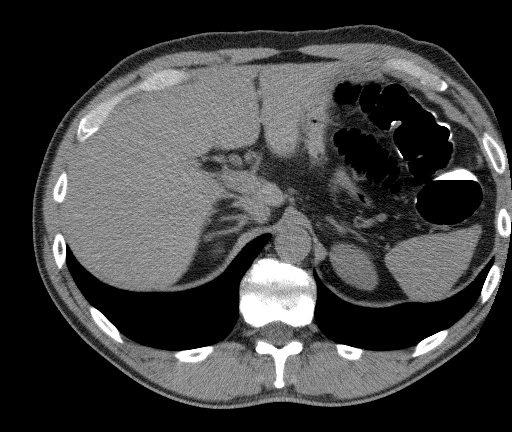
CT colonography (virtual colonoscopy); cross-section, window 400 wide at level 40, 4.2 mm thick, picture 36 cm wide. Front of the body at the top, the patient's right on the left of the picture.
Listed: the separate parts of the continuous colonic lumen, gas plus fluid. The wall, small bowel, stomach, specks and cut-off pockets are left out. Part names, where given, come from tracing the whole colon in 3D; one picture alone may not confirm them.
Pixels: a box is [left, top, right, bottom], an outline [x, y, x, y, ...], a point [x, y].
The fluid lies against the front wall of the bowel, so the patient is prone (lying on the front).
Level: about 17 cm above the iliac crests. Colon lumen: 3 pieces.
1. Transverse colon, on the patient's left: [361, 88, 377, 107]; 0.9 cm wide; gas-filled, no fluid.
2. Left colic (splenic) flexure running into the transverse colon, on the patient's left: outline [392, 85, 402, 88, 405, 96, 417, 104, 410, 114, 420, 109, 428, 113, 435, 124, 448, 131, 445, 139, 450, 146, 447, 158, 425, 175, 416, 174, 412, 165, 427, 153, 421, 151, 405, 157, 395, 139, 397, 130, 409, 115, 394, 118, 387, 126, 375, 119, 374, 113, 382, 94]; 2.6 cm wide; gas-filled; some tagged residue lies along the wall.
3. Descending colon near the left colic (splenic) flexure, on the patient's left: [418, 171, 480, 222]; 3.3 cm wide; fluid fills about 15%, contrast-tagged, about 1090 HU, up to 8 mm deep, fluid at [436, 171, 474, 181].
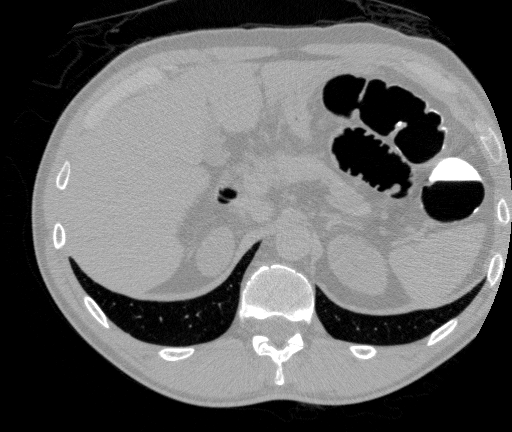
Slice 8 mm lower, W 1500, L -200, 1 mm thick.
2 separate pieces of colon lumen.
1. Transverse colon near the left colic (splenic) flexure, on the patient's left: outline [345, 75, 364, 80, 357, 95, 358, 103, 373, 80, 383, 82, 386, 89, 399, 87, 423, 102, 424, 114, 439, 116, 436, 130, 443, 134, 440, 148, 427, 159, 413, 162, 395, 142, 398, 133, 408, 125, 406, 121, 398, 120, 387, 134, 381, 134, 362, 120, 358, 107, 348, 115, 329, 109, 324, 102, 324, 88, 332, 79]; 2.9 cm wide; gas, with bright residue at its wall.
2. Descending colon near the left colic (splenic) flexure, on the patient's left: [422, 158, 483, 220]; 3.6 cm wide; fluid fills about 35%, tagged bright, near 1980 HU, up to 19 mm deep, fluid at [429, 158, 480, 184].
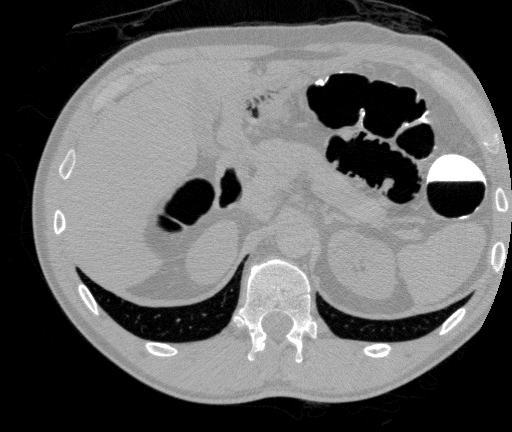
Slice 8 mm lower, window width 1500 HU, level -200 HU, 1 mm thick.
5 separate pieces of colon lumen.
1. Right colic (hepatic) flexure, on the patient's right: [160, 216, 180, 230]; 0.7 cm wide; filled with gas.
2. Transverse colon running into the right colic (hepatic) flexure, on the patient's right: [166, 179, 213, 224]; 2.4 cm wide; no fluid.
3. Transverse colon, on the patient's left: outline [335, 74, 355, 74, 370, 84, 380, 81, 412, 89, 414, 102, 418, 104, 423, 100, 424, 110, 418, 117, 402, 121, 388, 137, 364, 126, 366, 110, 362, 106, 354, 123, 337, 128, 327, 126, 310, 107, 307, 91, 311, 86, 324, 86]; 3.1 cm wide; gas, with bright residue at its wall.
4. Transverse colon near the left colic (splenic) flexure, on the patient's left: [397, 124, 433, 158]; 2.0 cm wide; gas-filled; some tagged residue lies along the wall.
5. Descending colon near the left colic (splenic) flexure, on the patient's left: [427, 155, 485, 216]; 3.9 cm wide; fluid fills about 45%, tagged bright, near 2110 HU, up to 21 mm deep, fluid at [428, 155, 485, 184].